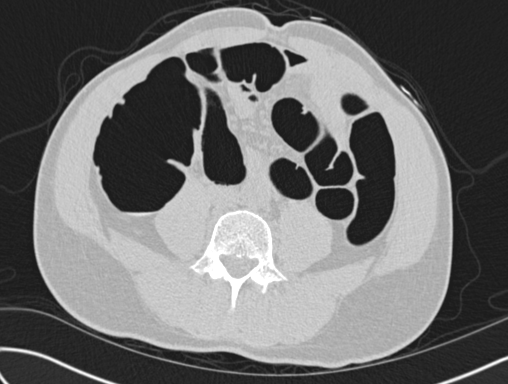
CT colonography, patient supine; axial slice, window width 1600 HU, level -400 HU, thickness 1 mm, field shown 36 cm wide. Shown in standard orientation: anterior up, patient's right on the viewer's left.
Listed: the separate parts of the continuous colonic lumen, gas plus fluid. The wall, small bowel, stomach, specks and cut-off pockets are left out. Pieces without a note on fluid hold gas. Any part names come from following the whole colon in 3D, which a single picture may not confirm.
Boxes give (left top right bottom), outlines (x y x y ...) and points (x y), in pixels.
Height: at the iliac crests. 3 separate pieces of colon lumen.
1. Cecum, on the patient's right: (94 57 200 211); 5.2 cm wide.
2. Junction of the sigmoid and descending colon, on the patient's left: (342 95 366 113); 1.2 cm wide.
3. Descending colon, on the patient's left: (347 113 394 244); 2.8 cm wide.
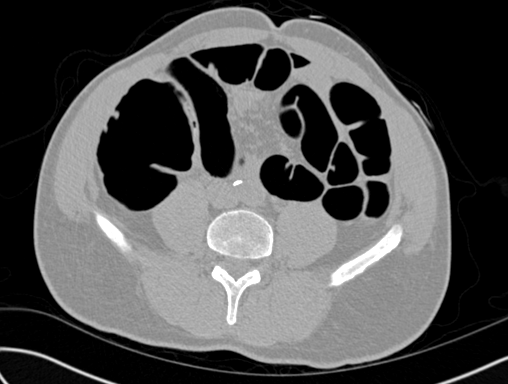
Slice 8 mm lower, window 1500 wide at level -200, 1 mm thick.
The open lumen of the colon shows in 3 places.
1. Cecum, on the patient's right: (97 79 193 210); 4.9 cm wide.
2. Descending colon near the sigmoid colon, on the patient's left: outline (339 83 357 86 372 97 378 106 380 111 377 117 384 120 390 148 386 172 365 173 363 162 369 158 356 149 349 132 366 121 360 119 347 124 338 117 330 93); 2.5 cm wide.
3. Descending colon, on the patient's left: (366 181 388 216); 1.4 cm wide.
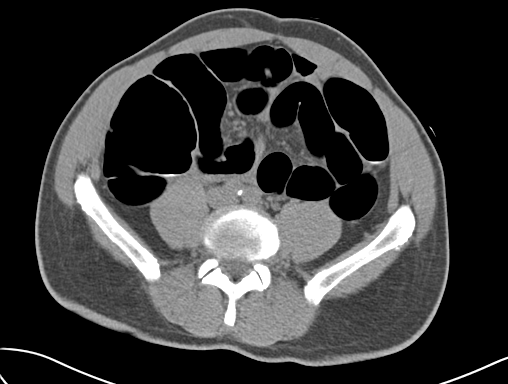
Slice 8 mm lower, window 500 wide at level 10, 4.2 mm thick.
The open lumen of the colon shows in 3 places.
1. Cecum, on the patient's right: (104 76 194 175); 5.4 cm wide.
2. Cecum near the ascending colon, on the patient's right: (109 177 163 203); 1.8 cm wide.
3. Junction of the sigmoid and descending colon, on the patient's left: outline (336 79 361 88 376 104 385 128 387 151 383 158 367 158 352 139 351 131 339 124 332 114 325 88 329 81); 3.0 cm wide.